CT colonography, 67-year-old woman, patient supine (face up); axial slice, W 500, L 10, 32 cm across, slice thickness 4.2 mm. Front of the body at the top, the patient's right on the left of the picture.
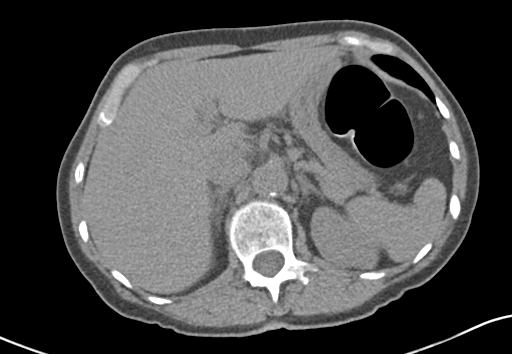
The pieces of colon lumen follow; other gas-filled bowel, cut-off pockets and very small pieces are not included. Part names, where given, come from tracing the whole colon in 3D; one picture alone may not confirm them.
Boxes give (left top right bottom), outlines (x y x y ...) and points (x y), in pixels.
Height: about 12 cm above the iliac crests. Colon lumen: one piece.
1. Splenic flexure, on the patient's left: outline (349 67 368 71 388 93 371 115 392 101 405 113 411 142 408 151 394 163 372 162 355 140 356 126 336 132 328 121 331 85 336 75); 3.3 cm wide; no fluid.
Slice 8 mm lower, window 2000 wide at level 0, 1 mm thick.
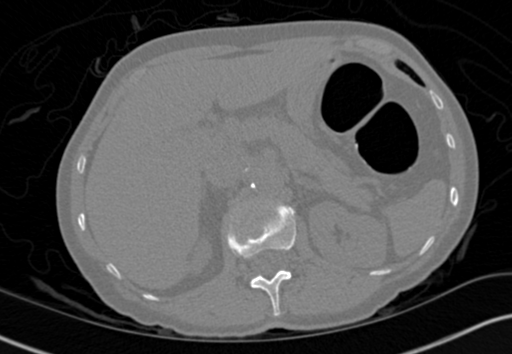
2 separate pieces of colon lumen.
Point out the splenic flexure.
On the patient's left, (322 63 381 131), 3.2 cm wide, gas only; descending colon running into the splenic flexure, on the patient's left, (356 102 417 172), 3.6 cm wide, gas only.
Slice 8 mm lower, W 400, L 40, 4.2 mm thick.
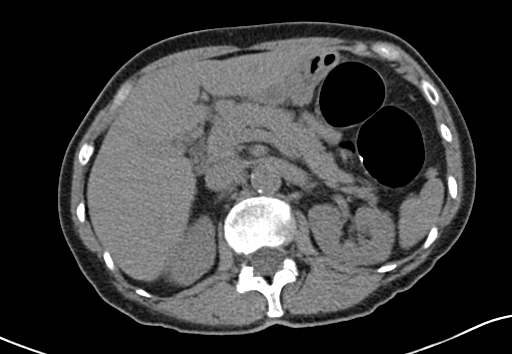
2 separate pieces of colon lumen.
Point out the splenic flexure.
On the patient's left, (321 63 383 124), 3.4 cm wide, gas-filled, no fluid; descending colon running into the splenic flexure, on the patient's left, (359 109 422 183), 3.8 cm wide, no fluid.